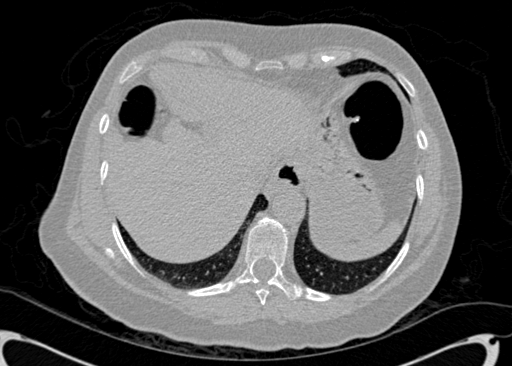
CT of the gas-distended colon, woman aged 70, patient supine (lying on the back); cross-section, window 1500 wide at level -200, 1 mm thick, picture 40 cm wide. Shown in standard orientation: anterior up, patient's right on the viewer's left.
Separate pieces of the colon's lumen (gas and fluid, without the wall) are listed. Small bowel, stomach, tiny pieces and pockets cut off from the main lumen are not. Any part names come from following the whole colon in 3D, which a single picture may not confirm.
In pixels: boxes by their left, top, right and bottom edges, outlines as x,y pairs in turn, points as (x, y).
Level: about 15 cm above the top of the iliac crests. Colon lumen: 2 pieces.
1. Loop of colon, on the patient's right: (l=119, t=86, r=154, b=134); 2.4 cm wide; filled with gas.
2. Loop of colon, on the patient's left: (l=344, t=81, r=402, b=159); 3.5 cm wide; no fluid.
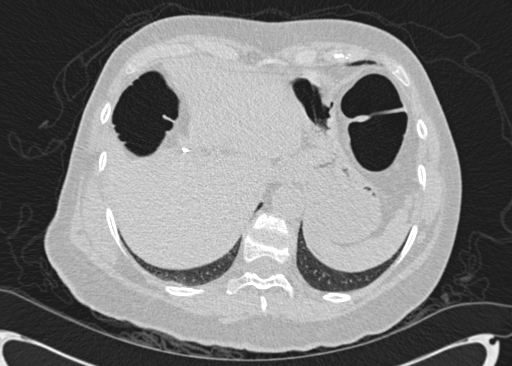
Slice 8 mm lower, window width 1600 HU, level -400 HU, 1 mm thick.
Colon lumen: 3 pieces.
1. Loop of colon, on the patient's right: (l=113, t=72, r=177, b=155); 3.7 cm wide; gas only.
2. Loop of colon, on the patient's left: (l=341, t=74, r=401, b=117); 2.9 cm wide; no fluid.
3. Loop of colon, on the patient's left: (l=349, t=112, r=406, b=170); 3.7 cm wide; gas-filled, no fluid.
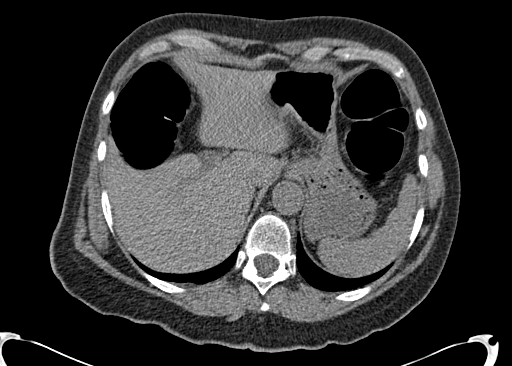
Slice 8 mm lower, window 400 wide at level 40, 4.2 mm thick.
The open lumen of the colon shows in 3 places.
1. Loop of colon, on the patient's right: (l=111, t=63, r=187, b=166); 4.0 cm wide; gas, with bright residue at its wall.
2. Loop of colon, on the patient's left: (l=342, t=71, r=398, b=117); 3.1 cm wide; gas only.
3. Loop of colon, on the patient's left: (l=347, t=109, r=406, b=171); 3.5 cm wide; gas-filled, no fluid.